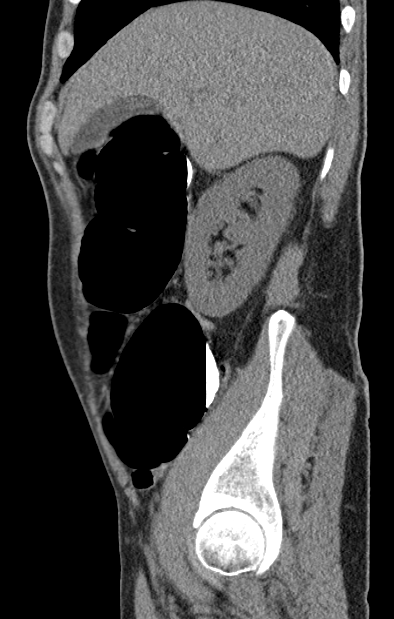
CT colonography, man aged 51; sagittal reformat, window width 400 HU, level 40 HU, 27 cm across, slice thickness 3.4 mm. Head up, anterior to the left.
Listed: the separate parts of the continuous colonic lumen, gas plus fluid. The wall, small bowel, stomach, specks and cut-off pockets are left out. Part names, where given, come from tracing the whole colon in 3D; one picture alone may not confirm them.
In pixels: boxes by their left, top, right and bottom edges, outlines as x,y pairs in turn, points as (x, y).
Patient supine (lying on the back): fluid settles along the posterior wall.
The plane lies 8 cm right of the midline. Colon lumen: 3 pieces.
| Part | Place | Width | Content |
| --- | --- | --- | --- |
| hepatic flexure running into the ascending colon | (l=80, t=117, r=191, b=311) | 5.3 cm | a little fluid, contrast-tagged, about 750 HU, up to 4 mm deep, fluid at (l=186, t=161, r=191, b=182) |
| ascending colon | (l=91, t=312, r=122, b=367) | 1.9 cm | gas-filled, no fluid |
| cecum | (l=107, t=305, r=217, b=466) | 6.7 cm | 5% of it is fluid, tagged (1010 HU), up to 10 mm deep, fluid at (l=204, t=343, r=217, b=407) |